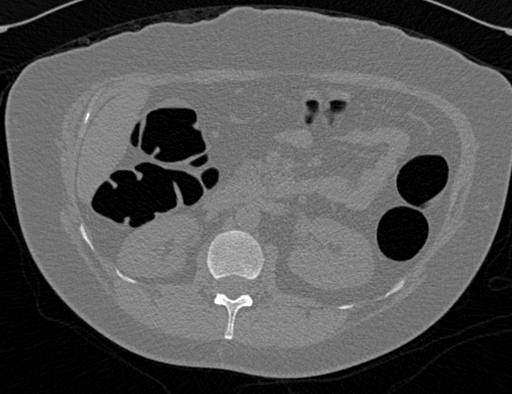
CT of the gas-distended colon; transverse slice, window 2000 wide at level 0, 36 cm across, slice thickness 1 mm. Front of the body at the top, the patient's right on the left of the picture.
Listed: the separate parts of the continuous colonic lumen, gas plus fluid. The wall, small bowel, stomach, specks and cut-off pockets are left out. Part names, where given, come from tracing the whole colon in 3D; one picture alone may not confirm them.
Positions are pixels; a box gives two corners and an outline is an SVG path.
The fluid lies against the front wall of the bowel, so the patient is prone (face down).
Level: about 11 cm above the top of the iliac crests. The open lumen of the colon shows in 8 places.
Hepatic flexure running into the ascending colon, on the patient's right, at outline M142 163L192 176L201 187V195L191 204H185L173 179L175 205L165 211H154L151 219L137 226L130 224L129 215L118 222L96 211L92 201L100 186L107 182L115 189L118 183L111 175L117 171H130L137 181L141 180L144 175L135 167Z: 2.6 cm wide, filled with gas. Transverse colon, on the patient's right, at x1=131 y1=123 x2=139 y2=145: 0.5 cm wide, gas-filled, no fluid. Transverse colon near the hepatic flexure, on the patient's right, at x1=141 y1=98 x2=204 y2=161: 3.1 cm wide, 10% of it is fluid, untagged (10 HU), up to 8 mm deep, fluid at x1=157 y1=98 x2=191 y2=109. Hepatic flexure, near the midline, at x1=202 y1=169 x2=217 y2=187: 1.0 cm wide, gas only. Transverse colon, on the patient's left, at x1=283 y1=95 x2=295 y2=109: 0.9 cm wide, part gas, part fluid. Transverse colon, on the patient's left, at outline M311 85L317 89L318 97L327 96L331 91L334 90L337 91L340 94L339 101L342 103L337 105L340 108H332L330 104L316 105L315 107L311 108L308 105L300 104L299 100L300 98L305 96V89Z: 1.1 cm wide, both gas and fluid. Descending colon, on the patient's left, at x1=377 y1=207 x2=427 y2=260: 3.4 cm wide, gas-filled, no fluid. Transverse colon, on the patient's left, at x1=397 y1=155 x2=447 y2=205: 2.9 cm wide, no fluid.
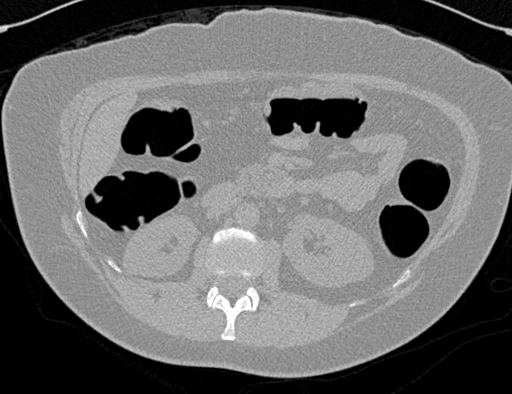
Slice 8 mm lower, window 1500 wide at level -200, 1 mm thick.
7 separate pieces of colon lumen.
Hepatic flexure running into the ascending colon, on the patient's right, at x1=85 y1=172 x2=179 y2=229: 3.0 cm wide, gas only. Transverse colon, on the patient's right, at x1=121 y1=108 x2=192 y2=155: 2.8 cm wide, no fluid. Transverse colon near the hepatic flexure, on the patient's right, at x1=174 y1=144 x2=199 y2=161: 0.9 cm wide, filled with gas. Hepatic flexure, on the patient's right, at x1=182 y1=182 x2=195 y2=196: 0.8 cm wide, gas only. Transverse colon, on the patient's left, at x1=268 y1=80 x2=366 y2=137: 3.5 cm wide, 30% of it is fluid, untagged (20 HU), up to 16 mm deep, fluid at x1=270 y1=80 x2=364 y2=102. Descending colon, on the patient's left, at x1=380 y1=206 x2=428 y2=256: 3.1 cm wide, no fluid. Transverse colon, on the patient's left, at x1=399 y1=160 x2=449 y2=209: 3.0 cm wide, gas-filled, no fluid.
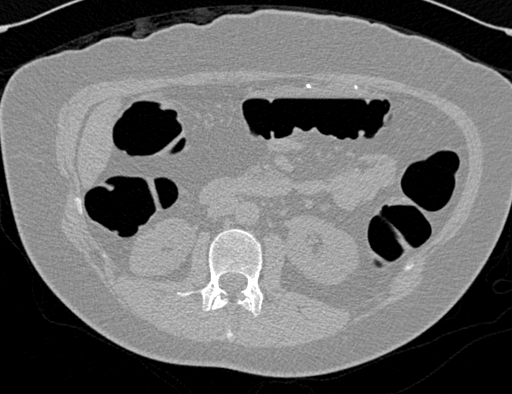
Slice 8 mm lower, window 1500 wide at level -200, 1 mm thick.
6 separate pieces of colon lumen.
Ascending colon near the hepatic flexure, on the patient's right, at x1=85 y1=177 x2=154 y2=236: 3.1 cm wide, gas only. Transverse colon, on the patient's right, at x1=113 y1=102 x2=180 y2=154: 3.5 cm wide, gas only. Hepatic flexure, on the patient's right, at x1=155 y1=178 x2=177 y2=208: 1.3 cm wide, no fluid. Transverse colon, on the patient's left, at x1=243 y1=82 x2=389 y2=138: 3.5 cm wide, 25% of it is fluid, not tagged, about 10 HU, up to 13 mm deep, fluid at x1=269 y1=82 x2=363 y2=99, x1=366 y1=87 x2=386 y2=100 and x1=249 y1=93 x2=264 y2=99. Descending colon, on the patient's left, at outline M384 206H412L430 227L428 237L418 246H413L398 228L386 220L384 222L389 225L402 250L392 260L376 252L371 247L368 237L371 220L375 216H381Z: 1.9 cm wide, no fluid. Transverse colon, on the patient's left, at x1=401 y1=151 x2=458 y2=210: 3.3 cm wide, gas-filled, no fluid.